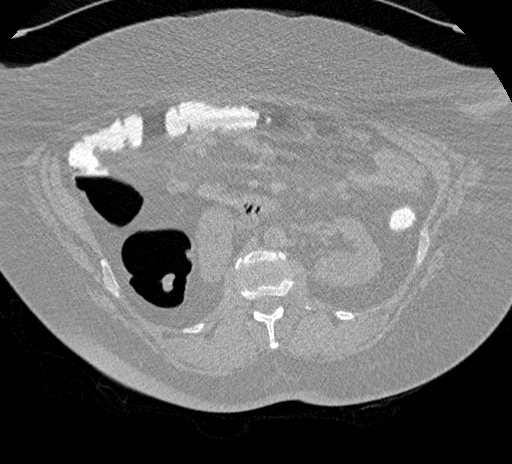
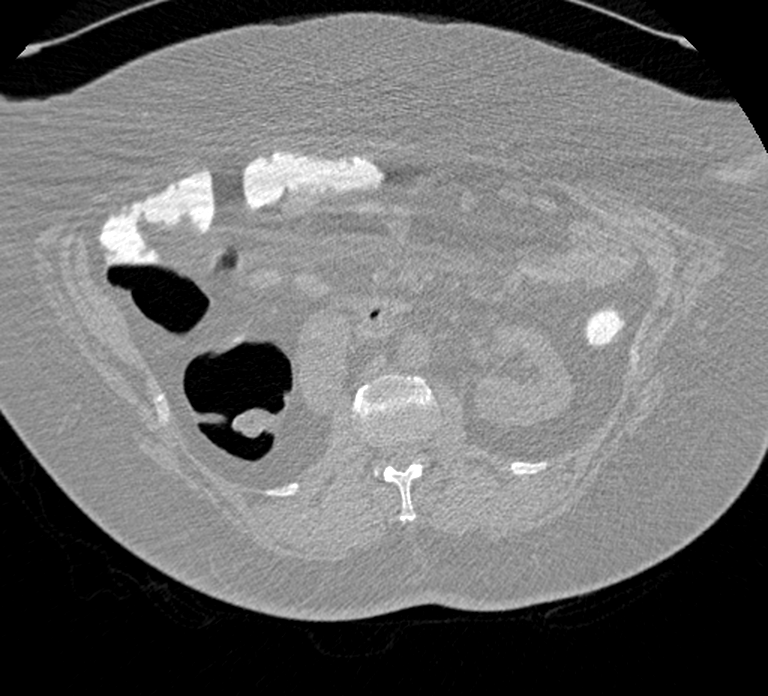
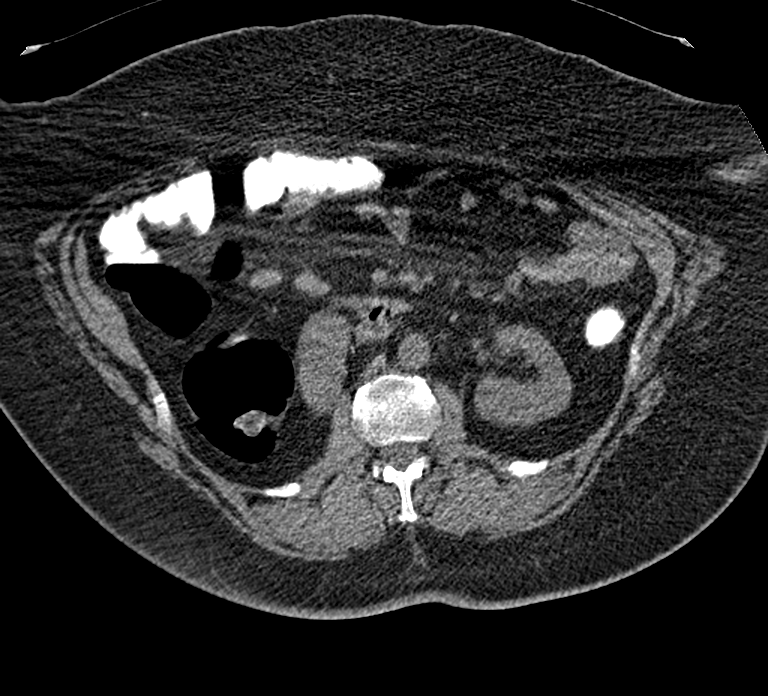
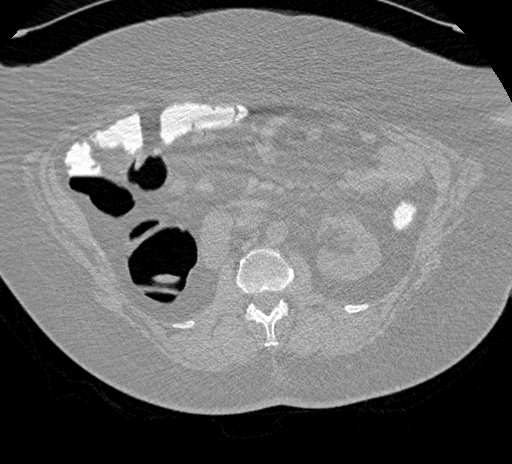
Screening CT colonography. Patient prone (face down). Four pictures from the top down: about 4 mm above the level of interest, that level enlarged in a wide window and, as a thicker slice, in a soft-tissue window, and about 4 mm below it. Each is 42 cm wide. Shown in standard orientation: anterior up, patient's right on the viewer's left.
Level: about 10 cm above the iliac crests.
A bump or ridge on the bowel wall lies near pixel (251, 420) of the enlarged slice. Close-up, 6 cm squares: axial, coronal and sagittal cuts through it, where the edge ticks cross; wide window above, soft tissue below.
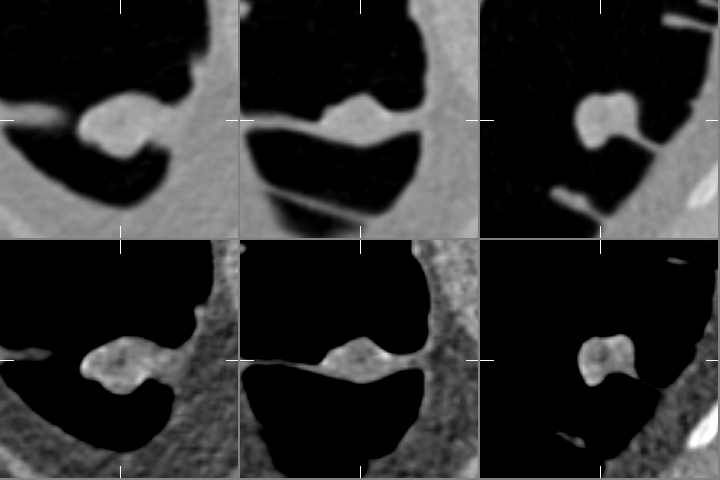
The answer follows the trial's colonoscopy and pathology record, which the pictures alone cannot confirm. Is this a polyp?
A polyp; the trial's record marks one at this level. Recorded size 25 mm, ascending colon.
Pathology: tubulovillous adenoma.
The size was measured at colonoscopy. By the record this matches C-RADS (2023) C3.